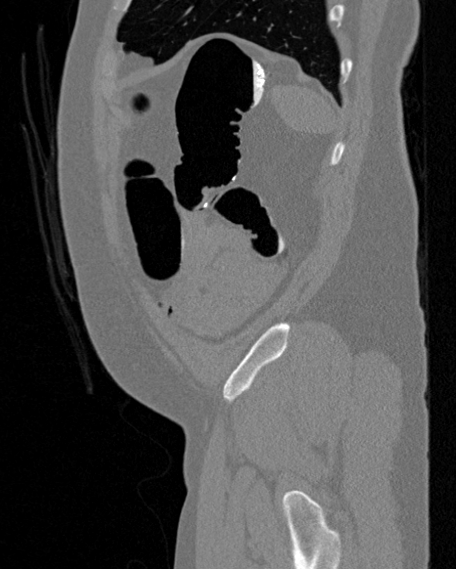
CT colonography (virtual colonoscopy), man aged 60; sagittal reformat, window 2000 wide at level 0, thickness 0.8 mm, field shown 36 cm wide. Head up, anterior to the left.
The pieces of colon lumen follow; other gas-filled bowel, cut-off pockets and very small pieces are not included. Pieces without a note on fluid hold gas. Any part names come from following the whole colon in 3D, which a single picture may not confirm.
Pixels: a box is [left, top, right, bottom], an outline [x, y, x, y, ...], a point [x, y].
The fluid lies against the posterior wall of the bowel, so the patient is supine (face up).
The plane lies 12 cm left of the midline. The open lumen of the colon shows in 4 places.
| Part | Place | Width | Content |
| --- | --- | --- | --- |
| colonic loop | [125, 161, 184, 278] | 3.7 cm | under 5% fluid, tagged bright, near 310 HU, up to 4 mm deep, fluid at [180, 237, 184, 251] |
| colonic loop | [135, 96, 146, 110] | 0.7 cm | gas |
| colonic loop | outline [213, 39, 233, 43, 258, 63, 264, 83, 258, 102, 245, 111, 236, 106, 233, 110, 240, 119, 228, 122, 238, 127, 232, 132, 239, 141, 234, 146, 239, 152, 236, 172, 225, 184, 203, 185, 200, 201, 188, 209, 178, 201, 175, 186, 175, 168, 183, 163, 184, 155, 178, 136, 176, 101, 192, 57] | 5.2 cm | fluid fills about 5%, tagged (760 HU), up to 11 mm deep, fluid at [251, 59, 264, 104] |
| colonic loop | outline [237, 188, 242, 188, 256, 196, 259, 206, 265, 210, 270, 226, 282, 238, 283, 247, 279, 253, 266, 256, 261, 254, 254, 248, 252, 242, 258, 234, 252, 232, 251, 228, 245, 228, 242, 223, 228, 219, 215, 208, 222, 195] | 2.7 cm | about 5% fluid, tagged (470 HU), up to 6 mm deep, fluid at [276, 233, 283, 253] |